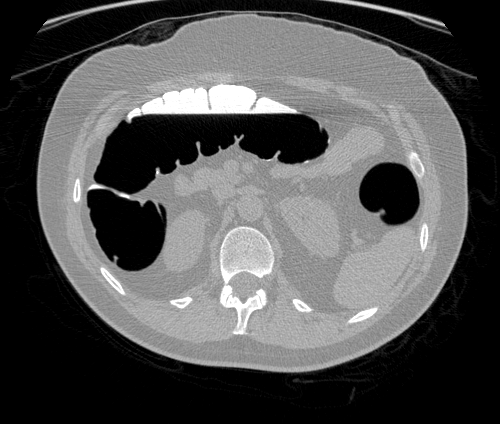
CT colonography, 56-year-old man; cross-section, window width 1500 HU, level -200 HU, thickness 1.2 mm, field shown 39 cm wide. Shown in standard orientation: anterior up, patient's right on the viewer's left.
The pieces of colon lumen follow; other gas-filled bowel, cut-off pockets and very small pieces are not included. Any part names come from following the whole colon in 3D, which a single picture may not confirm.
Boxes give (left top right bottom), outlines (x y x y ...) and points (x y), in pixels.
Position: prone, as the fluid layers on the anterior side.
Height: about 11 cm above the top of the iliac crests. The open lumen of the colon shows in 3 places.
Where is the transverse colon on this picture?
Across the midline, outline (219 84 247 87 258 97 278 102 315 121 318 130 327 135 324 150 291 163 278 158 279 149 271 157 262 158 240 146 244 137 241 133 238 137 234 134 233 142 225 148 219 144 217 151 209 155 201 152 201 143 196 140 197 155 193 161 182 164 177 158 175 167 165 173 156 166 154 177 131 193 95 180 107 138 122 121 132 122 128 115 134 108 167 92 209 89), 5.0 cm wide, about 25% fluid, tagged (690 HU), up to 28 mm deep, fluid at (128 84 298 119).
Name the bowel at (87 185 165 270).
Hepatic flexure running into the ascending colon, 4.4 cm wide, under 5% fluid, tagged (570 HU), up to 5 mm deep, fluid at (88 185 101 190).
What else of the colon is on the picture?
Descending colon, on the patient's left, (360 163 418 223), 3.6 cm wide, gas-filled, no fluid.
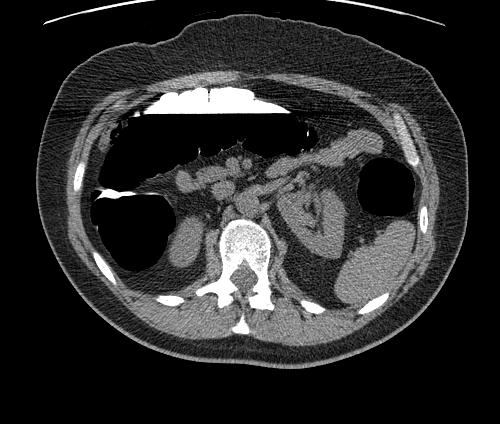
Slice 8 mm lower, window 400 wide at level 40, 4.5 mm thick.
4 separate pieces of colon lumen.
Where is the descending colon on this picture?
On the patient's left, (359 160 412 213), 3.9 cm wide, no fluid.
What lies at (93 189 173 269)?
Ascending colon near the hepatic flexure, 4.7 cm wide, about 5% fluid, tagged bright, near 1070 HU, up to 9 mm deep, fluid at (100 189 135 199).
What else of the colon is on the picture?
Transverse colon near the hepatic flexure, across the midline, outline (197 88 247 90 256 100 288 111 297 121 296 151 263 155 244 146 247 136 240 140 237 136 234 143 207 155 197 145 190 160 150 176 134 166 140 179 113 164 134 182 119 189 107 184 103 174 106 166 113 164 110 153 136 114 166 94), 4.8 cm wide, 25% of it is fluid, tagged bright, near 730 HU, up to 23 mm deep, fluid at (137 88 289 116).
Transverse colon, on the patient's left, (302 126 307 146), 0.4 cm wide, filled with gas.
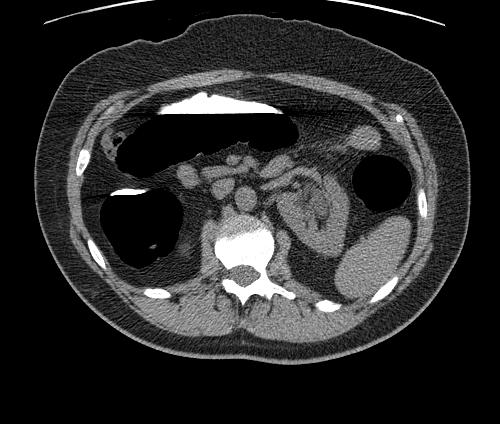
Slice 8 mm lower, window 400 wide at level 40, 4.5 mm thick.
3 separate pieces of colon lumen.
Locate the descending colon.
On the patient's left, (354 157 409 209), 3.6 cm wide, gas-filled, no fluid.
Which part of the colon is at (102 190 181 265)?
Ascending colon near the hepatic flexure, 4.6 cm wide, fluid fills about 5%, tagged (1450 HU), up to 5 mm deep, fluid at (112 190 144 196).
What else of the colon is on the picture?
Transverse colon near the hepatic flexure, on the patient's right, outline (202 93 209 98 264 104 281 112 290 122 291 139 268 148 250 144 249 138 237 139 214 151 199 150 146 175 130 172 118 155 127 139 165 109), 4.2 cm wide, 20% of it is fluid, contrast-tagged, about 720 HU, up to 19 mm deep, fluid at (160 93 281 116).